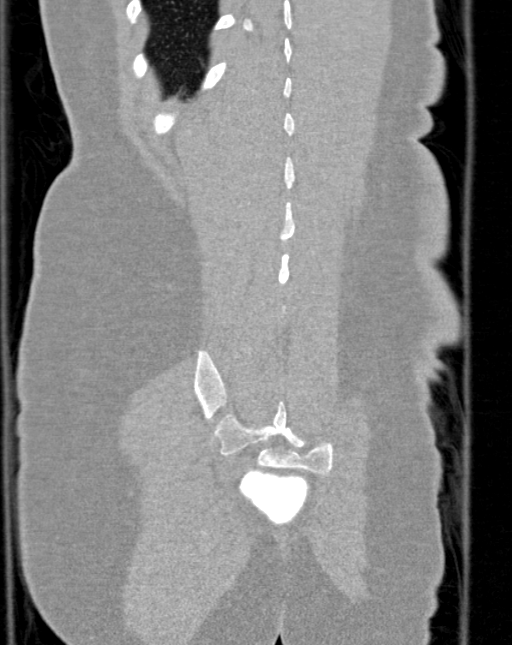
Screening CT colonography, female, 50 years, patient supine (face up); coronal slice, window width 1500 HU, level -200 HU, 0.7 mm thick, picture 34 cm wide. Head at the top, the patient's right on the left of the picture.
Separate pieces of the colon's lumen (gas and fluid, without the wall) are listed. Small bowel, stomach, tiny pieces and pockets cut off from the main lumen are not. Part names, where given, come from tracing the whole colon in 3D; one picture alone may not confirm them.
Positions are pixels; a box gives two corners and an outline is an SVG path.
Colon lumen: one piece.
1. Rectum near the sigmoid colon, near the midline: x1=240 y1=471 x2=307 y2=523; 2.8 cm wide; fluid-filled, almost no gas, tagged bright, near 910 HU.